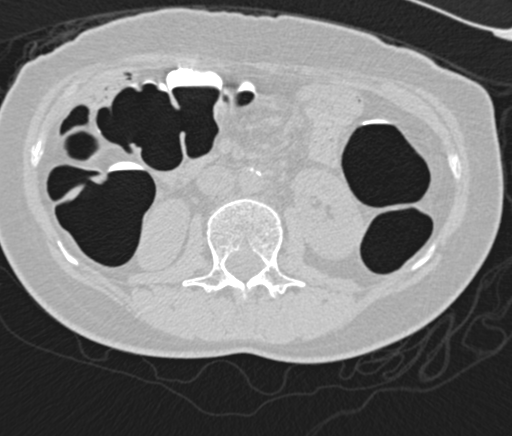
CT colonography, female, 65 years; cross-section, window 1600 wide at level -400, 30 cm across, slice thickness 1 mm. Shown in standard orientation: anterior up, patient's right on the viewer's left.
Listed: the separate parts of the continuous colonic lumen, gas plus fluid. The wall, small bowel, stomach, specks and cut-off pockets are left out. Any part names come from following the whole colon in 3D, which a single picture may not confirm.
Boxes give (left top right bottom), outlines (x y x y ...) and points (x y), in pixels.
Position: prone, as the fluid layers on the anterior side.
Height: about 8 cm above the top of the iliac crests. Colon lumen: 6 pieces.
1. Hepatic flexure running into the ascending colon, on the patient's right: (48 162 154 265); 4.2 cm wide; under 5% fluid, tagged (990 HU), up to 6 mm deep, fluid at (109 162 143 172).
2. Hepatic flexure, on the patient's right: (67 132 95 158); 1.4 cm wide; no fluid.
3. Transverse colon near the hepatic flexure, on the patient's right: outline (180 68 210 71 218 76 220 87 211 109 217 131 208 151 190 156 186 132 181 130 179 163 170 169 157 169 143 159 142 147 135 142 127 144 127 151 109 140 97 123 98 112 102 108 111 111 115 98 126 88 141 92 144 85 151 84 159 91 159 84 167 80 168 73); 3.4 cm wide; 15% of it is fluid, tagged (880 HU), up to 15 mm deep, fluid at (159 68 220 93).
4. Transverse colon, near the midline: (238 82 253 104); 0.9 cm wide; 45% of it is fluid, tagged bright, near 780 HU, up to 7 mm deep, fluid at (239 82 253 93).
5. Transverse colon, on the patient's left: (342 119 429 206); 4.2 cm wide; under 5% fluid, contrast-tagged, about 530 HU, up to 5 mm deep, fluid at (362 119 390 126).
6. Descending colon, on the patient's left: (361 209 432 273); 3.0 cm wide; gas-filled, no fluid.